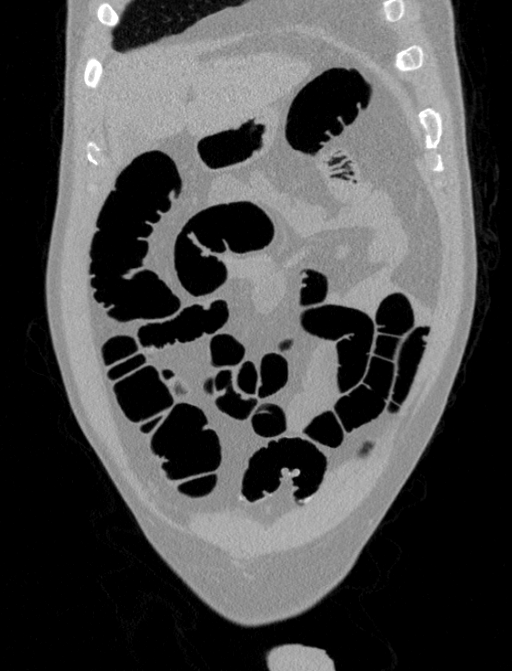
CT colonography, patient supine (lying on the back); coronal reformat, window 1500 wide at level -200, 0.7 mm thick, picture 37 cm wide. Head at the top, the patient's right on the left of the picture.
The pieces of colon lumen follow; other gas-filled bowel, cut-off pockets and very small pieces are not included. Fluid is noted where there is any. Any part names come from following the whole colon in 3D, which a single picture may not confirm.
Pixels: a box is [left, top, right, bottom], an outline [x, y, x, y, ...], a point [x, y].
9 separate pieces of colon lumen.
1. Transverse colon running into the hepatic flexure, on the patient's right: outline [151, 151, 161, 152, 173, 162, 180, 184, 177, 193, 172, 188, 166, 195, 167, 210, 155, 211, 158, 220, 144, 221, 151, 231, 136, 237, 147, 244, 140, 265, 128, 268, 120, 276, 130, 280, 140, 271, 151, 271, 178, 299, 179, 305, 163, 317, 120, 320, 108, 314, 115, 307, 112, 302, 105, 306, 94, 295, 97, 288, 91, 284, 96, 276, 91, 273, 93, 238, 100, 231, 97, 223, 103, 206, 111, 192, 117, 190, 119, 175, 133, 160]; 3.7 cm wide.
2. Ascending colon, on the patient's right: [103, 337, 136, 363]; 1.6 cm wide.
3. Ascending colon, on the patient's right: outline [140, 354, 143, 356, 144, 359, 142, 363, 139, 364, 137, 367, 119, 375, 117, 378, 111, 378, 109, 375, 110, 370, 115, 366, 124, 363, 132, 359, 134, 356]; 0.8 cm wide.
4. Ascending colon near the cecum, on the patient's right: outline [147, 366, 155, 370, 158, 380, 165, 386, 172, 402, 151, 415, 133, 421, 126, 415, 119, 403, 115, 385]; 3.2 cm wide.
5. Cecum-ascending junction, on the patient's right: [142, 418, 159, 432]; 0.5 cm wide.
6. Cecum, on the patient's right: [152, 404, 220, 478]; 3.4 cm wide.
7. Cecum, on the patient's right: outline [211, 475, 214, 475, 215, 477, 214, 485, 209, 491, 204, 493, 203, 495, 190, 495, 189, 493, 184, 492, 179, 488, 183, 483]; 1.3 cm wide.
8. Sigmoid colon, near the midline: outline [283, 438, 305, 440, 324, 457, 325, 466, 316, 489, 298, 498, 294, 493, 300, 488, 294, 485, 293, 478, 298, 477, 301, 470, 283, 466, 279, 470, 281, 476, 278, 477, 276, 488, 272, 491, 263, 489, 261, 497, 248, 499, 243, 493, 243, 481, 250, 459, 261, 448, 266, 449, 271, 441, 278, 443]; 2.3 cm wide.
9. Transverse colon near the splenic flexure, on the patient's left: outline [332, 68, 357, 72, 368, 87, 367, 103, 365, 106, 359, 101, 355, 104, 357, 113, 350, 123, 346, 124, 338, 115, 335, 118, 341, 130, 334, 135, 326, 129, 323, 133, 328, 139, 320, 140, 321, 146, 317, 150, 296, 149, 286, 135, 290, 108, 305, 86]; 3.3 cm wide.